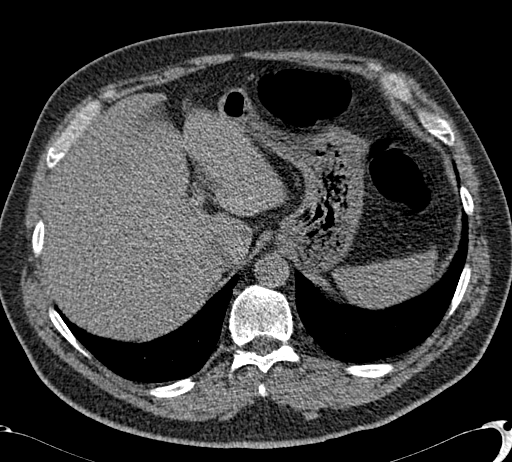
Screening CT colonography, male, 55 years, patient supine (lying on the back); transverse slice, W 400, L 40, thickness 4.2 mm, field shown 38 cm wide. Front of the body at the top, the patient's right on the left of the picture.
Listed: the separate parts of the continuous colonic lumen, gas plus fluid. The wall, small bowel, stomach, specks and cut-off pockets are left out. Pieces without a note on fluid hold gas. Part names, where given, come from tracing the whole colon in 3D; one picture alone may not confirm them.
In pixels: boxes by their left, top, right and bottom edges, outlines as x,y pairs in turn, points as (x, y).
Level: about 21 cm above the top of the iliac crests. Colon lumen: 2 pieces.
| Part | Side | Place | Width |
| --- | --- | --- | --- |
| transverse colon | on the patient's left | (l=260, t=71, r=348, b=121) | 3.7 cm |
| splenic flexure | on the patient's left | outline (389,151,396,151,412,164,420,178,417,188,420,192,425,193,427,198,425,201,416,204,409,197,393,199,379,189,371,165,374,160) | 3.0 cm |